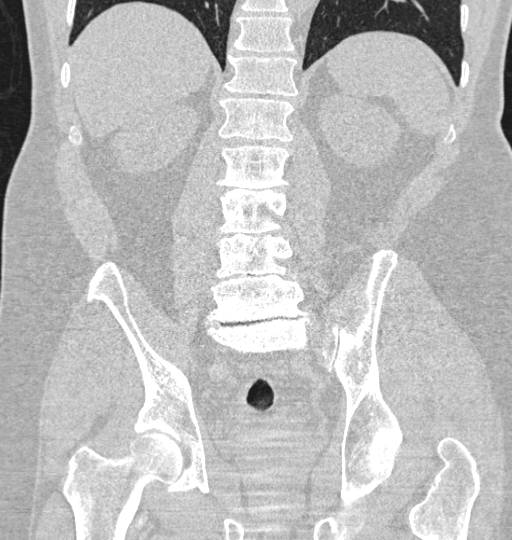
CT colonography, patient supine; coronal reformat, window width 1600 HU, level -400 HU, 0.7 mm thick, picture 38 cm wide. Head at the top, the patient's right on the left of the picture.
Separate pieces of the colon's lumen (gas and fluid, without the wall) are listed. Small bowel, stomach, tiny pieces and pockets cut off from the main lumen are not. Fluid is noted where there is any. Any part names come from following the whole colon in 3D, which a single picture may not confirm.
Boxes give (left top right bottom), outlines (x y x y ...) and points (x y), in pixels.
One piece of colon lumen.
1. Colon, near the midline: (247 380 272 405); 1.2 cm wide.